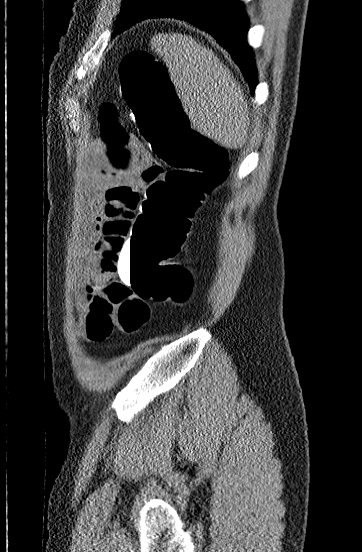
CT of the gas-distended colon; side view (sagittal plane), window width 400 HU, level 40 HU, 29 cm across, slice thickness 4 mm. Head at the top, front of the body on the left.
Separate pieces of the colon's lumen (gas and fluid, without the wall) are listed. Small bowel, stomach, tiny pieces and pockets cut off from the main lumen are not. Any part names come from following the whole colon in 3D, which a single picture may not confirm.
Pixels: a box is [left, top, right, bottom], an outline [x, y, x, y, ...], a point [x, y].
Position: prone (face down), as the fluid layers on the front side.
The plane lies 14 cm left of the midline. Colon lumen: 3 pieces.
1. Transverse colon near the left colic (splenic) flexure: outline [107, 105, 110, 108, 112, 108, 114, 112, 114, 122, 121, 132, 124, 134, 123, 136, 125, 137, 124, 140, 119, 143, 110, 142, 105, 137, 104, 131, 105, 132, 108, 129, 105, 126, 104, 128, 102, 116, 103, 109]; 1.3 cm wide; filled with gas.
2. Transverse colon: [112, 151, 123, 160]; 0.6 cm wide; filled with gas.
3. Descending colon running into the left colic (splenic) flexure: outline [136, 53, 150, 55, 152, 62, 164, 68, 186, 126, 226, 156, 227, 167, 221, 171, 222, 176, 206, 190, 200, 190, 191, 216, 184, 217, 189, 223, 178, 250, 156, 263, 158, 267, 179, 267, 188, 274, 190, 287, 180, 298, 170, 294, 162, 299, 152, 294, 144, 297, 124, 282, 118, 272, 123, 246, 132, 239, 137, 219, 144, 214, 143, 202, 150, 199, 149, 188, 157, 182, 167, 184, 167, 175, 174, 171, 204, 176, 212, 173, 191, 165, 168, 163, 140, 130, 137, 116, 123, 94, 120, 75, 122, 63]; 3.9 cm wide; about 5% fluid, tagged (1190 HU), up to 11 mm deep, fluid at [118, 240, 131, 284].